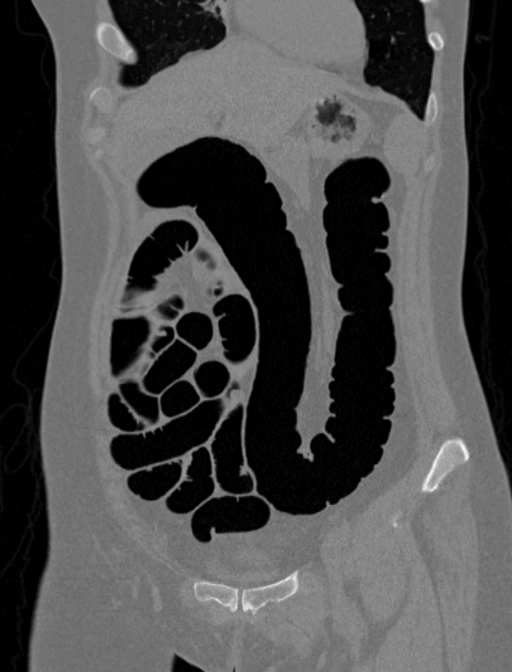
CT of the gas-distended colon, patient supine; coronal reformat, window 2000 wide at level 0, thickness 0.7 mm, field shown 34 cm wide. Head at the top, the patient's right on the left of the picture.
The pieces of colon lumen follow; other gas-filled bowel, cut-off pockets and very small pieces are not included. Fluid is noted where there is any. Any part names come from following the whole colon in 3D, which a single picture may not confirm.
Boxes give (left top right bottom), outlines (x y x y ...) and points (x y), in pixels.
2 separate pieces of colon lumen.
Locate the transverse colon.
Across the midline, outline (203 137 228 140 259 161 264 183 272 184 280 199 284 229 299 249 310 334 293 408 300 438 295 451 311 463 315 436 336 441 326 429 336 416 329 385 335 380 343 320 354 313 341 304 344 285 331 268 325 182 342 164 359 158 379 161 388 176 386 189 370 201 382 203 388 221 380 233 387 244 374 251 389 260 383 274 391 285 387 308 394 354 384 368 392 375 394 398 391 413 382 419 390 428 371 471 315 513 276 508 258 492 248 463 247 408 260 351 258 308 250 291 196 204 154 207 138 190 155 161), 5.0 cm wide.
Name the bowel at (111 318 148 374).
Cecum, 2.0 cm wide.